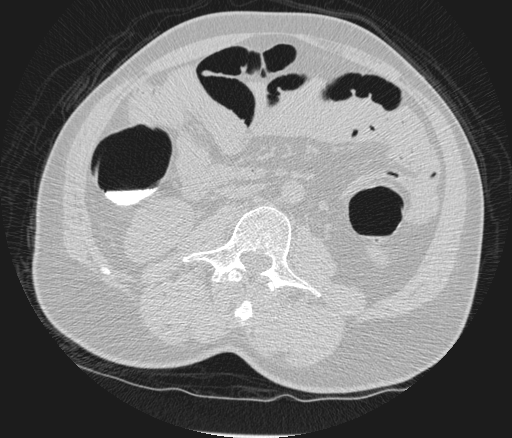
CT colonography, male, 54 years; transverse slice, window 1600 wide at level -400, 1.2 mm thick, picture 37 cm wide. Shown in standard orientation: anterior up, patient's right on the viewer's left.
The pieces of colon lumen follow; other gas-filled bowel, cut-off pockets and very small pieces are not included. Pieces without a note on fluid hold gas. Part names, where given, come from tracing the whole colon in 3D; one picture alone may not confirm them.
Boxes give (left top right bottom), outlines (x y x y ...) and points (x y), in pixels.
The fluid lies against the back wall of the bowel, so the patient is supine.
The slice lies about 4 cm above the top of the iliac crests. Colon lumen: 2 pieces.
Ascending colon, on the patient's right, at (92 125 170 204): 4.4 cm wide, about 15% fluid, tagged (1250 HU), up to 13 mm deep, fluid at (105 187 152 204). Descending colon, on the patient's left, at (349 187 402 235): 3.3 cm wide.